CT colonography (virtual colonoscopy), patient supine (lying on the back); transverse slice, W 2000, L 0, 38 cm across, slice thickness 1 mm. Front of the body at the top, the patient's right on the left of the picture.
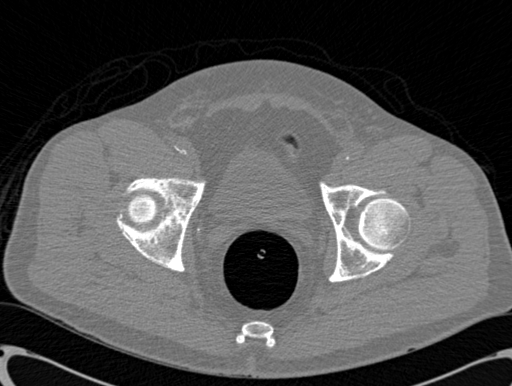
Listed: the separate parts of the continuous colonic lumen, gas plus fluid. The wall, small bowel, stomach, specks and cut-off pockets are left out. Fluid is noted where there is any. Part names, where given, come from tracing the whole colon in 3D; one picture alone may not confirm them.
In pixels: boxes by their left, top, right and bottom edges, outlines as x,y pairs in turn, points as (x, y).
Level: about 14 cm below the iliac crests. One piece of colon lumen.
1. Colonic loop, near the midline: (l=224, t=231, r=297, b=309); 5.4 cm wide.
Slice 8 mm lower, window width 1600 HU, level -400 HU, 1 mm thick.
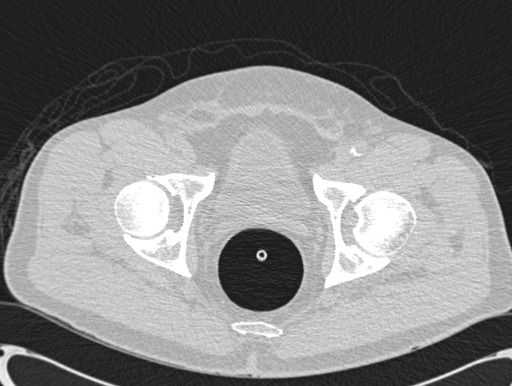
The open lumen of the colon shows in one place.
1. Colonic loop, near the midline: (l=219, t=229, r=302, b=310); 6.0 cm wide.
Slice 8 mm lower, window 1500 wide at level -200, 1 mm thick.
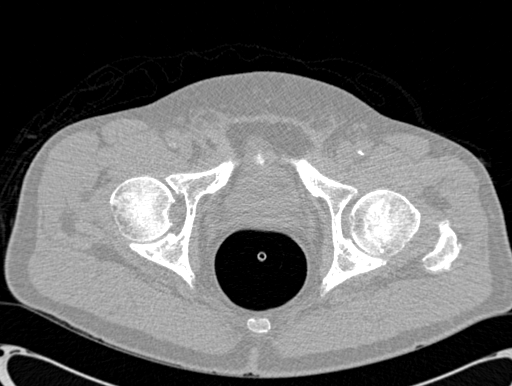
One piece of colon lumen.
1. Rectum, near the midline: (l=215, t=230, r=306, b=309); 5.7 cm wide.